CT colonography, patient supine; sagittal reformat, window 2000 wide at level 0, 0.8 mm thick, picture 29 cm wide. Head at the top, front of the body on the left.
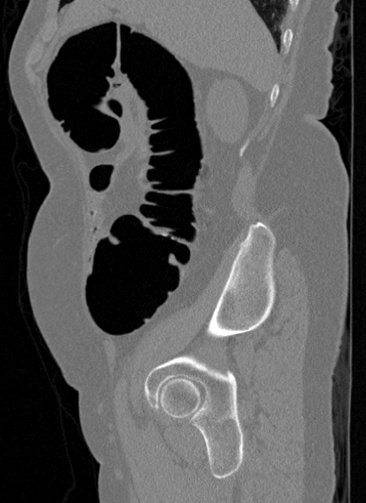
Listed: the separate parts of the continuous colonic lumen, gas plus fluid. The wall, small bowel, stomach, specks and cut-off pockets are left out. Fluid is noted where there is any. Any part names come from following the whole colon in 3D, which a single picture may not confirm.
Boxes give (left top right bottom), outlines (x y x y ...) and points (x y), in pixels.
The plane lies 8 cm right of the midline. Colon lumen: 5 pieces.
1. Colonic loop: (47 23 119 152); 4.5 cm wide.
2. Colonic loop: outline (124 215 136 217 152 234 186 246 189 257 183 263 174 253 168 254 167 262 178 269 177 286 166 292 162 303 150 317 142 319 140 326 113 334 94 320 86 286 98 243 106 238 112 245 121 242 110 230); 5.9 cm wide.
3. Colonic loop: (109 100 121 116); 0.8 cm wide.
4. Colonic loop: outline (121 25 128 27 130 34 141 34 164 48 189 79 201 153 200 167 189 189 156 189 153 185 162 182 147 176 148 170 155 168 149 163 152 156 175 151 151 149 150 136 162 130 152 125 166 118 149 119 146 101 121 70); 3.9 cm wide.
5. Colonic loop: outline (150 192 171 196 189 195 190 209 193 216 193 220 189 222 194 229 191 240 172 234 176 230 170 226 151 223 157 220 154 217 145 216 141 212 140 207 143 204 158 205 156 202 146 199 146 195); 2.5 cm wide.